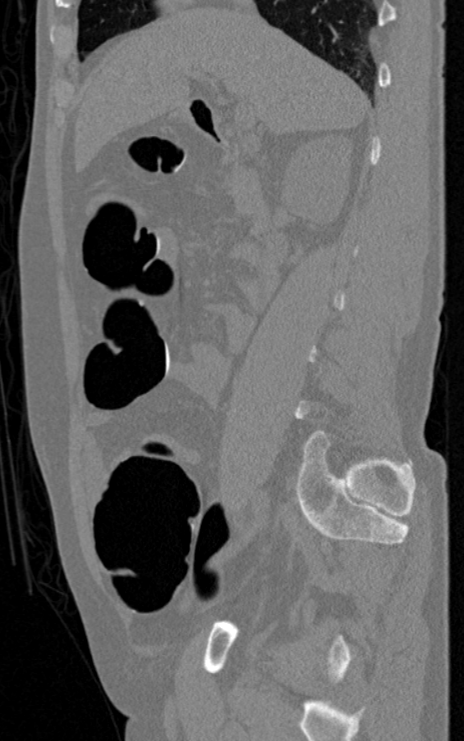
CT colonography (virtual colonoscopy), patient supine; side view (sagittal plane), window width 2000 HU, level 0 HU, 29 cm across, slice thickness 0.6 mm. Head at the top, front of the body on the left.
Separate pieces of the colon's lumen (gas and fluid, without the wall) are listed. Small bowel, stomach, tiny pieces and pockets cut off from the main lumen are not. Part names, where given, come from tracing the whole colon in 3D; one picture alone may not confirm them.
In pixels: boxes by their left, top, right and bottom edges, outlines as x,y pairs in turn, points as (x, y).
The plane lies 5 cm right of the midline. Colon lumen: 6 pieces.
1. Colon: outline (109,203,121,204,132,212,134,243,140,239,143,227,148,235,158,236,159,251,141,270,146,271,156,259,168,266,172,279,165,292,143,292,135,284,111,288,89,273,83,253,86,230,103,205); 3.3 cm wide; a little fluid, contrast-tagged, about 420 HU, up to 4 mm deep, fluid at (l=155, t=236, r=160, b=252).
2. Colon: (l=84, t=299, r=169, b=409); 3.2 cm wide; under 5% fluid, tagged bright, near 710 HU, up to 4 mm deep, fluid at (l=164, t=347, r=169, b=371).
3. Colon: (l=94, t=457, r=198, b=612); 5.7 cm wide; gas only.
4. Colon: (l=129, t=137, r=182, b=172); 1.6 cm wide; gas-filled, no fluid.
5. Colon: (l=146, t=444, r=167, b=454); 0.6 cm wide; gas-filled, no fluid.
6. Colon: outline (214,505,218,505,222,510,227,527,227,538,203,564,202,569,215,577,215,588,211,594,205,596,200,594,195,582,195,550,202,520,206,512); 1.7 cm wide; gas only.